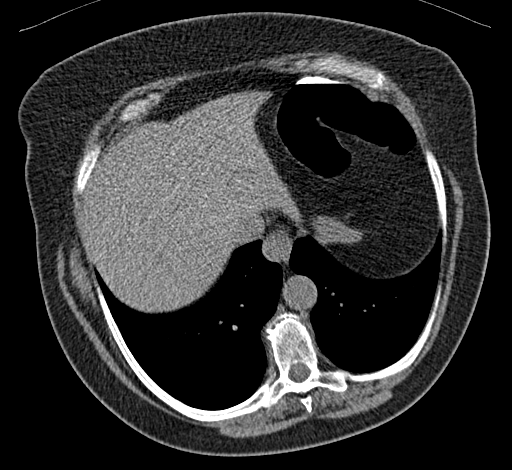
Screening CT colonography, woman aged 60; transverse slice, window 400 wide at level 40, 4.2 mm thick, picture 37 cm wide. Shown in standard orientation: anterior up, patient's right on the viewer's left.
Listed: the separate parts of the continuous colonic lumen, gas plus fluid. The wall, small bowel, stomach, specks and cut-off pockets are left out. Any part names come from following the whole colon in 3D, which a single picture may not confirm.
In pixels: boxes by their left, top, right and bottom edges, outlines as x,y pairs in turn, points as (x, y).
Position: prone (lying on the front), as the fluid layers on the anterior side.
The slice lies about 23 cm above the top of the iliac crests. The open lumen of the colon shows in one place.
Colon, on the patient's left, at outline (305,78,335,81,373,106,395,110,410,129,411,145,397,150,393,141,378,143,358,131,330,124,318,110,308,122,329,133,348,157,332,172,317,170,290,149,278,121,288,95): 2.9 cm wide, under 5% fluid, tagged bright, near 680 HU, up to 6 mm deep, fluid at (l=297, t=78, r=336, b=85).